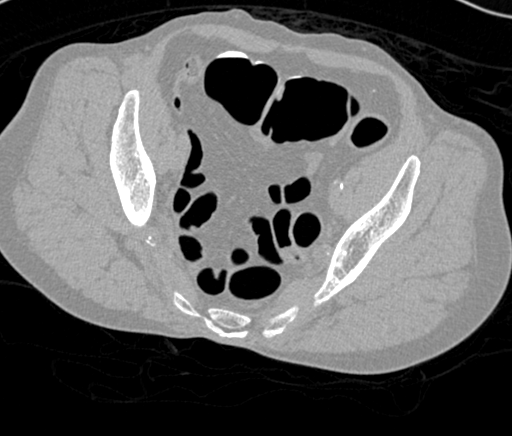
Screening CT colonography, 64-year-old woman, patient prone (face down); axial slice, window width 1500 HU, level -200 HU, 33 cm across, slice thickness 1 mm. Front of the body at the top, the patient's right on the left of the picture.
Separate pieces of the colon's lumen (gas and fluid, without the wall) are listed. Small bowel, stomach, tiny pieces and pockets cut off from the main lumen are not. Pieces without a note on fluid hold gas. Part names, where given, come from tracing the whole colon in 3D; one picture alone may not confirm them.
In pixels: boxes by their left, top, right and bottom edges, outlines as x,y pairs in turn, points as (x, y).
Level: about 8 cm below the iliac crests. 5 separate pieces of colon lumen.
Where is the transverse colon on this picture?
Near the midline, (l=205, t=51, r=276, b=124), 3.2 cm wide, 5% of it is fluid, tagged bright, near 1120 HU, up to 5 mm deep, fluid at (l=217, t=51, r=246, b=58); on the patient's left, (l=262, t=78, r=346, b=142), 3.8 cm wide.
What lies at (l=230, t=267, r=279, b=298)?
Rectosigmoid region, 2.0 cm wide.
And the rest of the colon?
Sigmoid colon, on the patient's left, (l=293, t=213, r=319, b=246), 1.6 cm wide.
Sigmoid colon, on the patient's left, (l=352, t=118, r=386, b=146), 1.6 cm wide.
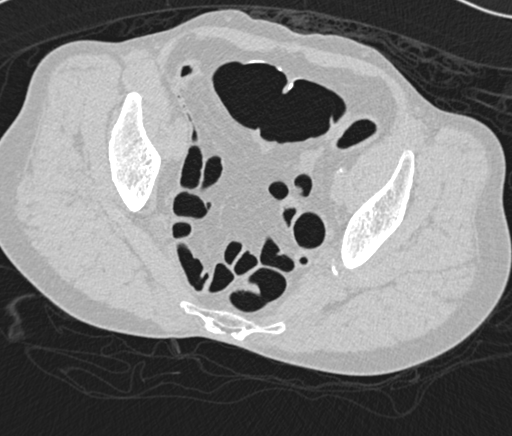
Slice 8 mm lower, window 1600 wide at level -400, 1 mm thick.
Colon lumen: 4 pieces.
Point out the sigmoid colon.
On the patient's left, (l=294, t=213, r=324, b=247), 1.9 cm wide; on the patient's left, outline (361,120,367,120,371,122,374,125,373,132,361,140,348,146,338,146,338,141,343,136,344,133,355,122), 1.2 cm wide.
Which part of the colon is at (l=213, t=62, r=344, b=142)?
Transverse colon, 3.7 cm wide, gas, with bright residue at its wall.
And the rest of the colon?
Rectosigmoid region, near the midline, outline (260,269,268,269,276,272,284,279,285,285,282,292,254,310,243,310,237,307,230,298,233,293,248,292,256,296,261,295,259,285,250,280,250,277), 1.6 cm wide.
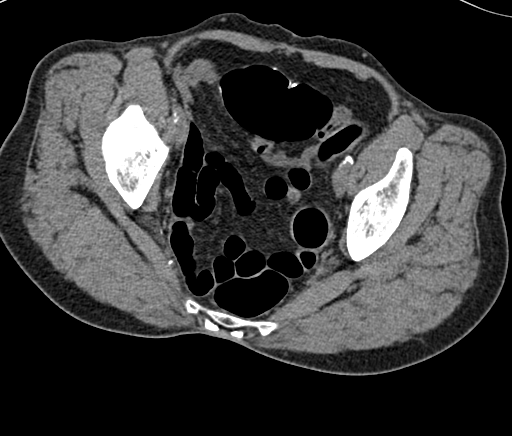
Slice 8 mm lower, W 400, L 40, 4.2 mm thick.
The open lumen of the colon shows in 4 places.
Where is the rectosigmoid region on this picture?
Near the midline, (l=216, t=271, r=286, b=315), 2.2 cm wide.
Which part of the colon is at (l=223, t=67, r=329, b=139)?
Transverse colon, 3.8 cm wide.
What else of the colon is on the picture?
Sigmoid colon, on the patient's left, (l=295, t=210, r=326, b=245), 2.0 cm wide.
Sigmoid colon, on the patient's left, outline (351,127,355,128,357,130,357,133,343,148,331,152,327,155,322,154,322,147,327,141,340,132), 0.9 cm wide.